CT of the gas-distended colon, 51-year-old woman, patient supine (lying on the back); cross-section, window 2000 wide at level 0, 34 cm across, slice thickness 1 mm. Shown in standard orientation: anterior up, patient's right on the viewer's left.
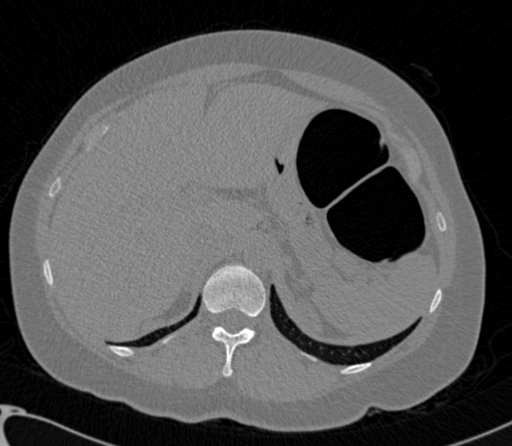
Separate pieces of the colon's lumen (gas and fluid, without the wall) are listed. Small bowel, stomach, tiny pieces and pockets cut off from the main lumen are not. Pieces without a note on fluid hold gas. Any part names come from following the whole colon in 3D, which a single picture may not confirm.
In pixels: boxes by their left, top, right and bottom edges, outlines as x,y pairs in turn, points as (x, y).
The slice lies about 14 cm above the top of the iliac crests. 2 separate pieces of colon lumen.
1. Colon, on the patient's left: (l=297, t=110, r=388, b=207); 4.9 cm wide.
2. Colon, on the patient's left: (l=327, t=167, r=424, b=261); 5.3 cm wide.